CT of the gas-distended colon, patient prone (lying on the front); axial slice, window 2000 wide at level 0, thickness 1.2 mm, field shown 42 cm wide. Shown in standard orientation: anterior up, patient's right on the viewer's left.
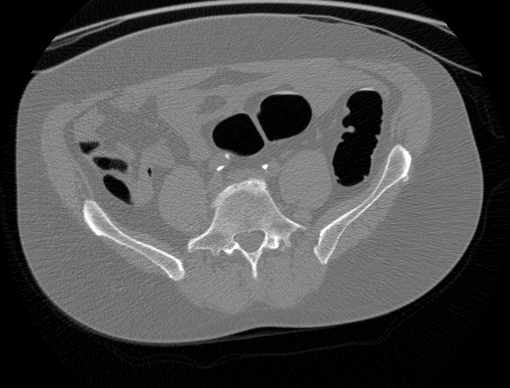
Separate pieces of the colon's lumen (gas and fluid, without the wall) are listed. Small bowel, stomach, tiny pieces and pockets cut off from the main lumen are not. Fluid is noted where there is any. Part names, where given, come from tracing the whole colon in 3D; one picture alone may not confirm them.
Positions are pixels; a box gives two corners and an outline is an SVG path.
Level: about 2 cm below the top of the iliac crests. 3 separate pieces of colon lumen.
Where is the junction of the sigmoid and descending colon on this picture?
On the patient's left, outline M362 91L378 94L381 100V121L379 132L374 134L377 141L369 155L367 174H363L361 180L345 185L338 181L340 178L335 173L333 160L338 145L344 141L343 134L356 131L351 124L344 126L343 119L351 112L347 105L350 97Z, 2.9 cm wide, gas, with bright residue at its wall.
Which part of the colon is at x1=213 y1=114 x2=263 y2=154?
Sigmoid colon, 2.9 cm wide.
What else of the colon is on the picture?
Sigmoid colon, on the patient's left, x1=258 y1=91 x2=310 y2=140, 3.5 cm wide.